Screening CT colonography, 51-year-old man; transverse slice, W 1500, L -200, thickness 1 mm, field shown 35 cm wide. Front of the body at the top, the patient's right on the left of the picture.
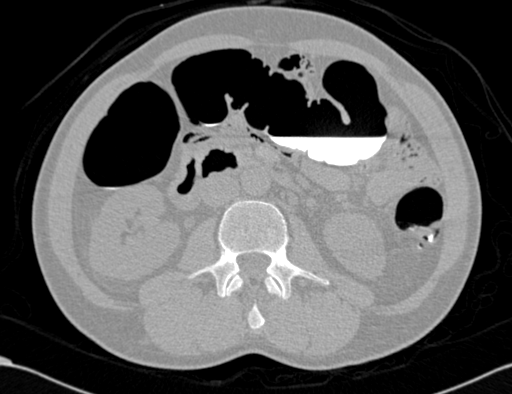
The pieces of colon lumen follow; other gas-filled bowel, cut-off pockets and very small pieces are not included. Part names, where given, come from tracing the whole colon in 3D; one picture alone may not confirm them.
Pixels: a box is [left, top, right, bottom], an outline [x, y, x, y, ...], a point [x, y].
Patient supine: fluid settles along the back wall.
Height: about 5 cm above the iliac crests. The open lumen of the colon shows in 3 places.
| Part | Side | Place | Width | Content |
| --- | --- | --- | --- | --- |
| ascending colon | on the patient's right | [83, 82, 179, 189] | 5.1 cm | gas only |
| transverse colon | across the midline | outline [228, 49, 248, 52, 251, 59, 258, 59, 263, 68, 269, 68, 270, 77, 277, 73, 298, 82, 308, 108, 313, 101, 317, 105, 321, 99, 328, 101, 345, 126, 351, 123, 350, 115, 324, 87, 324, 74, 339, 61, 362, 66, 372, 77, 377, 99, 385, 111, 384, 139, 377, 151, 368, 158, 343, 165, 311, 158, 306, 151, 275, 142, 268, 124, 262, 129, 251, 125, 245, 115, 249, 102, 234, 108, 234, 98, 228, 92, 223, 94, 227, 111, 220, 121, 193, 123, 172, 82, 173, 71, 190, 57] | 3.5 cm | fluid fills about 15%, tagged bright, near 1010 HU, up to 22 mm deep, fluid at [272, 134, 384, 165] |
| descending colon | on the patient's left | [396, 187, 441, 228] | 2.5 cm | gas-filled, no fluid |